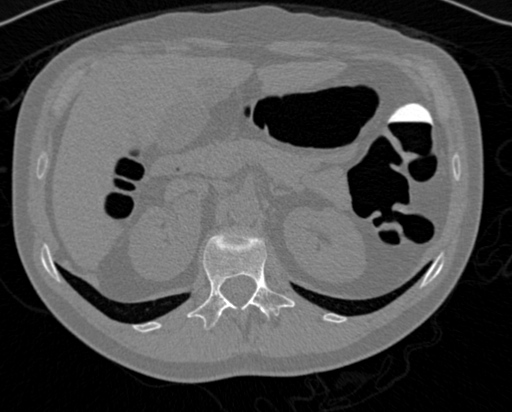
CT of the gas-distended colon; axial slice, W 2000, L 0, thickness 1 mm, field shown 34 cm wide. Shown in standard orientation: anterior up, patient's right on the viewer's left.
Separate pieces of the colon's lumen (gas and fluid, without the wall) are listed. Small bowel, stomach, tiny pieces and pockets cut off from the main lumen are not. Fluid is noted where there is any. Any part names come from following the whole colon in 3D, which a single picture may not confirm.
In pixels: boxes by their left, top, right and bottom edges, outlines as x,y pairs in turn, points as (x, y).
Position: prone, as the fluid layers on the front side.
The slice lies about 11 cm above the top of the iliac crests. 7 separate pieces of colon lumen.
1. Hepatic flexure running into the ascending colon, on the patient's right: (l=106, t=193, r=132, b=217); 1.5 cm wide.
2. Hepatic flexure, on the patient's right: (l=115, t=179, r=134, b=189); 0.5 cm wide.
3. Hepatic flexure, on the patient's right: (l=116, t=158, r=143, b=179); 1.1 cm wide.
4. Transverse colon, on the patient's left: (l=254, t=86, r=377, b=147); 3.8 cm wide.
5. Descending colon running into the splenic flexure, on the patient's left: outline (380,137,388,141,401,160,399,164,390,162,388,166,407,183,408,202,395,201,390,209,430,222,432,235,423,242,409,238,395,219,375,225,373,220,382,216,379,209,363,217,353,208,348,172,363,160); 3.1 cm wide.
6. Descending colon near the splenic flexure, on the patient's left: (l=379, t=231, r=398, b=243); 0.8 cm wide.
7. Splenic flexure, on the patient's left: outline (404,105,423,106,431,119,429,132,431,143,428,155,434,156,436,163,432,175,424,180,415,179,409,171,409,164,423,156,408,149,405,150,399,138,389,127,390,117); 2.5 cm wide; fluid fills about 30%, tagged (1010 HU), up to 14 mm deep, fluid at (l=389, t=105, r=431, b=125).